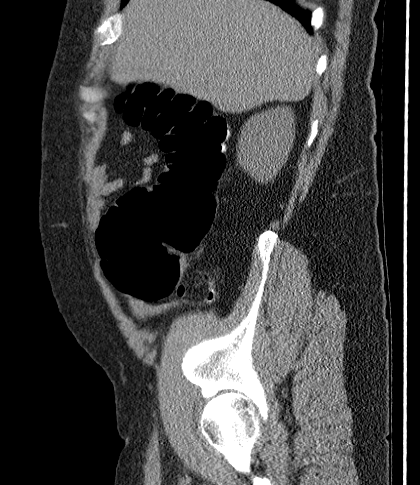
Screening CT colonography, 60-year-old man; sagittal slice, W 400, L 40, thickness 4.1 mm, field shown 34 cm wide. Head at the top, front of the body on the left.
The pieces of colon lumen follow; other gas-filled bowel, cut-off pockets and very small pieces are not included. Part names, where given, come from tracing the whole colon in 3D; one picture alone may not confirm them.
Boxes give (left top right bottom), outlines (x y x y ...) and points (x y), in pixels.
Position: supine (lying on the back), as the fluid layers on the back side.
The plane lies 10 cm right of the midline. Colon lumen: one piece.
1. Stretch from the ascending colon to the cecum: outline (146 87 155 89 155 98 170 92 169 102 190 99 188 114 207 104 203 126 214 117 225 124 218 142 223 165 215 183 180 182 213 200 211 221 191 249 159 240 185 273 177 286 152 299 126 292 108 277 102 263 112 258 100 254 96 242 101 220 120 208 118 201 135 189 153 193 175 163 167 156 179 150 163 150 160 143 179 134 173 130 176 122 156 136 152 129 162 110 148 128 144 101 136 123 124 115 130 98); 4.8 cm wide; under 5% fluid, not tagged, about 20 HU, fluid at (173 263 185 287).